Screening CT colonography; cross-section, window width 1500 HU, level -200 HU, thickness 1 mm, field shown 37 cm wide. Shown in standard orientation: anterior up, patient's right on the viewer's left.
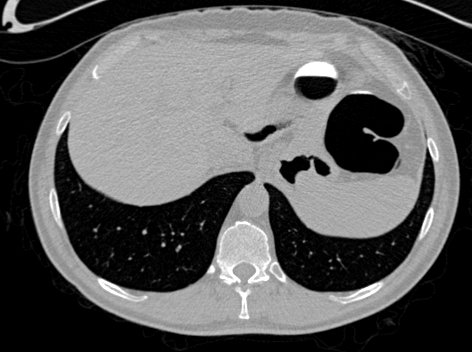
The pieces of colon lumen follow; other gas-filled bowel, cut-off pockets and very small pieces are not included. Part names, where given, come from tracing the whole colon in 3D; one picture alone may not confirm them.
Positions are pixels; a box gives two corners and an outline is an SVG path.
Position: prone (lying on the front), as the fluid layers on the anterior side.
Height: about 18 cm above the iliac crests. The open lumen of the colon shows in 2 places.
1. Colonic loop, on the patient's left: x1=295 y1=62 x2=336 y2=98; 2.8 cm wide; about 45% fluid, tagged (820 HU), up to 15 mm deep, fluid at x1=295 y1=62 x2=336 y2=80.
2. Colonic loop, on the patient's left: x1=325 y1=91 x2=403 y2=173; 3.1 cm wide; no fluid.